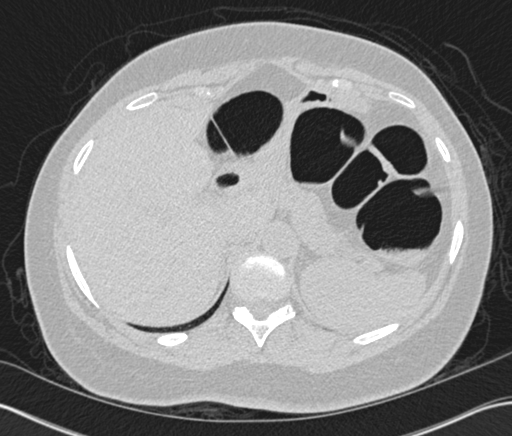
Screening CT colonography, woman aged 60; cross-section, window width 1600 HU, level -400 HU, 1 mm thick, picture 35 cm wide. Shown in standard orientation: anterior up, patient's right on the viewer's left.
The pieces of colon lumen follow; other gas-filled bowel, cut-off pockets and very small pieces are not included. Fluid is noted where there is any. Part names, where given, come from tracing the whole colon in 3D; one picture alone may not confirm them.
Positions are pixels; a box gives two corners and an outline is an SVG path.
Patient supine (face up): fluid settles along the back wall.
Height: about 17 cm above the top of the iliac crests. 6 separate pieces of colon lumen.
Right colic (hepatic) flexure, on the patient's right, at outline M210 121L212 122L225 144L226 146L224 149L214 150L210 145L207 134L208 125Z: 0.9 cm wide. Transverse colon running into the right colic (hepatic) flexure, near the midline, at x1=214 y1=91 x2=281 y2=153: 3.7 cm wide. Transverse colon near the splenic flexure, on the patient's left, at x1=291 y1=108 x2=363 y2=182: 3.6 cm wide. Sigmoid colon, on the patient's left, at outline M366 150L378 160L386 176L384 180L378 179L376 186L358 203L350 207H342L336 203L333 197L334 182L348 165Z: 2.3 cm wide. Descending colon near the splenic flexure, on the patient's left, at x1=357 y1=179 x2=440 y2=274: 5.0 cm wide, 20% of it is fluid, not tagged, about 10 HU, fluid at outline M435 236L437 237L436 241L432 246L429 255L418 266L412 268L406 274L398 273L391 265L381 258L374 256L368 248L369 246L374 250L380 247H397L403 249L422 248L429 245Z. Sigmoid colon, on the patient's left, at x1=372 y1=126 x2=426 y2=173: 2.6 cm wide.